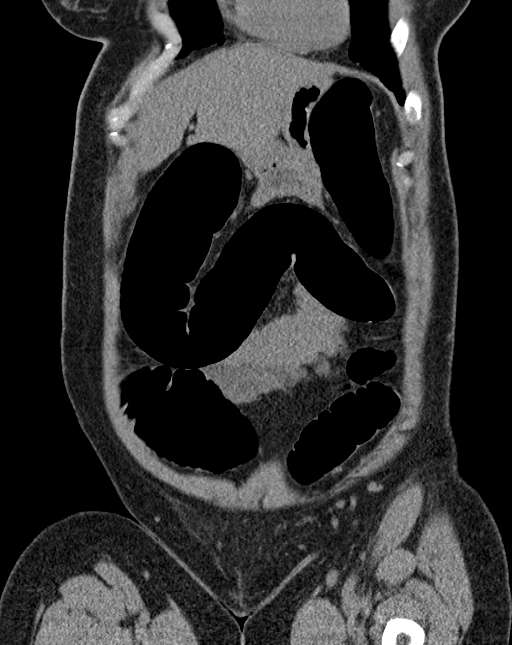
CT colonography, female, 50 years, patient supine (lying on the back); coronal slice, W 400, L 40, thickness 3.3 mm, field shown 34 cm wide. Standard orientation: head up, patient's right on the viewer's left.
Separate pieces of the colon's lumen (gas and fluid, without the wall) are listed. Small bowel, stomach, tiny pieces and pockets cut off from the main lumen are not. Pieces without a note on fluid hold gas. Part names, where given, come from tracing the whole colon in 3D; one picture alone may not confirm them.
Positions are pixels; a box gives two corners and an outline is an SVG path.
4 separate pieces of colon lumen.
Transverse colon running into the right colic (hepatic) flexure, across the midline, at outline M198 144L216 145L228 151L237 163L239 185L230 212L221 226L209 233L208 248L192 278L178 282L186 287L187 298L183 306L173 311L183 313V331L188 338L199 288L227 245L254 216L278 205H294L322 217L340 242L384 282L392 300L389 314L377 320H359L329 308L299 278L295 268L298 255L291 251L287 266L277 276L249 331L227 355L213 362L182 367L160 361L144 350L130 334L124 317L123 286L129 247L150 193L173 163Z: 5.0 cm wide. Cecum, on the patient's right, at x1=125 y1=369 x2=254 y2=470: 5.1 cm wide. Sigmoid colon, on the patient's left, at outline M372 383L380 384L396 396L398 404L392 415L385 423L376 425L365 440L355 442L351 451L329 469L305 481L297 476L290 459L297 452L304 430L318 422L320 414H332L331 407L337 400L349 394L358 399V390L367 392Z: 3.1 cm wide. Left colic (splenic) flexure running into the transverse colon, on the patient's left, at outline M345 80H356L369 97L374 153L390 205L391 231L381 252L368 249L344 218L325 183L313 148V114L329 92Z: 4.1 cm wide.